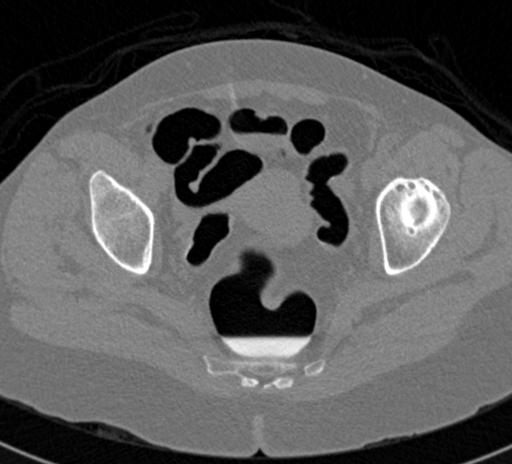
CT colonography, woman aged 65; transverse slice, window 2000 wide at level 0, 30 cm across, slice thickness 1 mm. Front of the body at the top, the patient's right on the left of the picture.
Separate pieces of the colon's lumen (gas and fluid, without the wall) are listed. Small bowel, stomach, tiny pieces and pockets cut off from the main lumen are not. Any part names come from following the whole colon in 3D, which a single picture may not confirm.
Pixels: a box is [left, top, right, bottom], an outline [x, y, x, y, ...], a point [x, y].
The fluid lies against the posterior wall of the bowel, so the patient is supine (lying on the back).
Level: about 11 cm below the iliac crests. 2 separate pieces of colon lumen.
| Part | Side | Place | Width | Content |
| --- | --- | --- | --- | --- |
| rectum near the sigmoid colon | near the midline | outline [246, 255, 262, 257, 269, 263, 270, 270, 262, 278, 257, 294, 266, 310, 275, 312, 296, 294, 305, 295, 314, 305, 309, 339, 285, 362, 285, 368, 245, 367, 243, 358, 223, 341, 214, 322, 210, 308, 212, 290, 223, 279, 243, 273] | 3.3 cm | 30% of it is fluid, tagged (730 HU), up to 21 mm deep, fluid at [222, 334, 309, 369] |
| sigmoid colon | on the patient's left | outline [334, 155, 342, 155, 346, 161, 338, 173, 329, 176, 325, 181, 325, 185, 338, 199, 347, 219, 345, 236, 336, 244, 318, 236, 320, 228, 329, 228, 331, 223, 312, 205, 315, 197, 311, 192, 315, 184, 307, 178, 310, 166, 316, 160] | 1.3 cm | filled with gas |